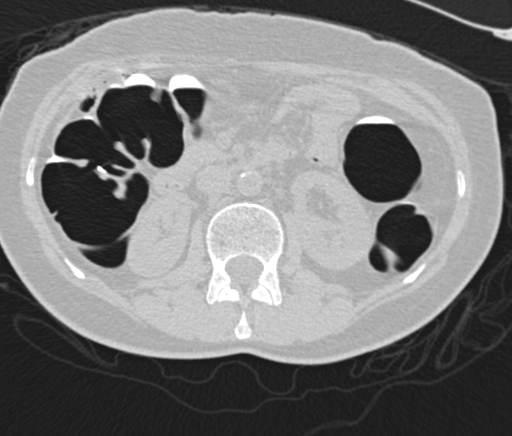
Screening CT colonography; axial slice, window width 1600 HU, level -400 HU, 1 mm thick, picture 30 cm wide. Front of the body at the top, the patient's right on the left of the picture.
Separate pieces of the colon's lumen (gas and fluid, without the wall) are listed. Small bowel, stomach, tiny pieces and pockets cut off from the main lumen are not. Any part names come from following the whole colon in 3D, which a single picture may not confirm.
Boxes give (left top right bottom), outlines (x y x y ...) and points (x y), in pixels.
Position: prone (face down), as the fluid layers on the front side.
The slice lies about 8 cm above the top of the iliac crests. The open lumen of the colon shows in 5 places.
1. Transverse colon running into the right colic (hepatic) flexure, on the patient's right: outline (134 74 154 82 152 101 159 103 167 93 182 123 182 150 173 163 157 166 150 160 148 136 140 139 141 158 115 140 113 148 133 165 111 163 120 175 99 164 92 170 116 184 111 193 119 200 126 198 134 174 147 184 134 220 116 238 125 238 123 260 104 266 84 254 101 245 72 239 56 220 58 211 51 212 43 196 42 174 53 163 87 166 87 158 56 153 59 135 81 120 101 127 97 110 109 86); 3.5 cm wide; under 5% fluid, tagged bright, near 870 HU, up to 9 mm deep, fluid at (109 74 155 89).
2. Transverse colon, on the patient's right: outline (178 75 191 76 203 87 201 110 193 119 179 103 170 85 169 91 168 90 172 77); 1.6 cm wide; fluid fills about 40%, contrast-tagged, about 850 HU, up to 9 mm deep, fluid at (168 75 203 90).
3. Transverse colon, on the patient's left: (344 117 420 201); 4.1 cm wide; about 5% fluid, tagged bright, near 850 HU, up to 5 mm deep, fluid at (358 117 393 125).
4. Descending colon, on the patient's left: (370 246 386 270); 0.8 cm wide; filled with gas.
5. Descending colon, on the patient's left: outline (401 205 412 206 414 215 423 216 431 234 427 247 404 270 396 267 401 260 397 253 377 238 380 219 389 210); 2.5 cm wide; gas only.